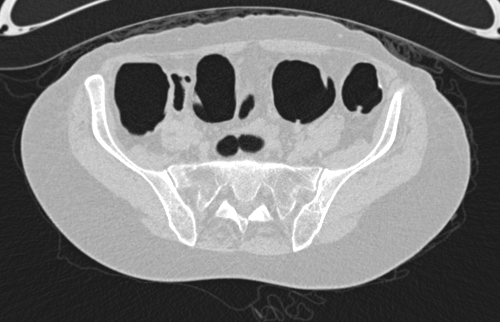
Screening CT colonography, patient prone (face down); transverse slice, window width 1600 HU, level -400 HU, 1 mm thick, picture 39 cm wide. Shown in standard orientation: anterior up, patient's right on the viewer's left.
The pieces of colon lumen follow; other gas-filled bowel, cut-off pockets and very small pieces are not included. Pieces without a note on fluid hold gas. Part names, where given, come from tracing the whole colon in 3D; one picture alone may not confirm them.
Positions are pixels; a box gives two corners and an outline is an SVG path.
Level: about 5 cm below the iliac crests. 6 separate pieces of colon lumen.
1. Cecum, on the patient's right: x1=115 y1=63 x2=168 y2=134; 4.0 cm wide.
2. Transverse colon, on the patient's right: x1=194 y1=54 x2=234 y2=121; 2.9 cm wide.
3. Sigmoid colon, near the midline: x1=217 y1=135 x2=261 y2=155; 1.4 cm wide.
4. Transverse colon, near the midline: x1=239 y1=96 x2=253 y2=117; 0.7 cm wide.
5. Transverse colon, on the patient's left: x1=272 y1=61 x2=334 y2=123; 3.9 cm wide.
6. Junction of the sigmoid and descending colon, on the patient's left: x1=342 y1=63 x2=381 y2=112; 2.6 cm wide.